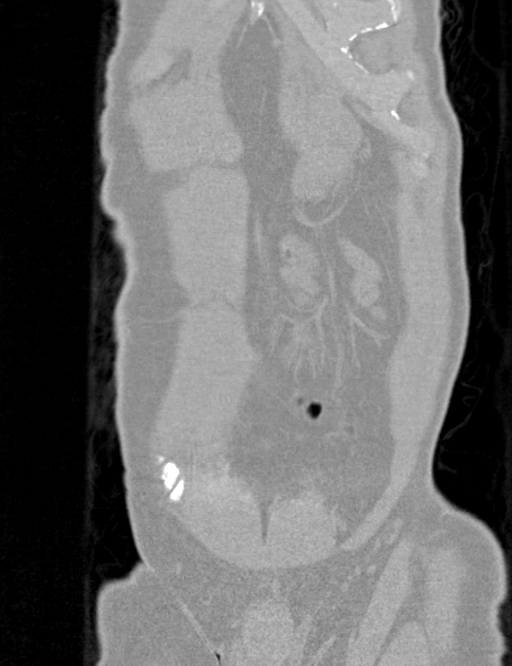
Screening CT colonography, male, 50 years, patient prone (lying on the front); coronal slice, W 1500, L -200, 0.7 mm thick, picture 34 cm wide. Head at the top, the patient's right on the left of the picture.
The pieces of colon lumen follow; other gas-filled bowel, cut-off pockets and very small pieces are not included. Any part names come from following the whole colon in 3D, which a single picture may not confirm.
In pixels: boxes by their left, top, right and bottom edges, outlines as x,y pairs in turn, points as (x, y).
The open lumen of the colon shows in one place.
1. Cecum, on the patient's right: outline (167,464,175,465,178,469,178,478,184,481,183,490,180,493,180,495,176,498,171,497,172,490,170,488,166,488,165,480,162,477,164,474,164,467); 1.0 cm wide; fluid-filled, almost no gas, tagged bright, near 790 HU.